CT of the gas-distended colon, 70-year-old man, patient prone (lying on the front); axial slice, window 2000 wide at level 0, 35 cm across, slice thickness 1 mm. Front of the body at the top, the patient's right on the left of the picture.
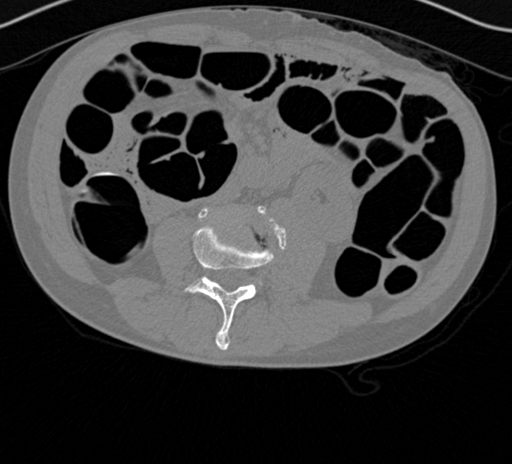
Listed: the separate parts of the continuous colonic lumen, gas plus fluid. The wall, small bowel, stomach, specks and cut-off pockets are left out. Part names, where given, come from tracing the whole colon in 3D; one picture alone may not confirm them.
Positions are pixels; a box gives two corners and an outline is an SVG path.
Level: about 4 cm above the iliac crests. Colon lumen: 2 pieces.
Ascending colon, on the patient's right, at x1=75 y1=176 x2=146 y2=263: 3.6 cm wide, gas, with bright residue at its wall. Descending colon, on the patient's left, at x1=385 y1=266 x2=416 y2=293: 1.5 cm wide, no fluid.
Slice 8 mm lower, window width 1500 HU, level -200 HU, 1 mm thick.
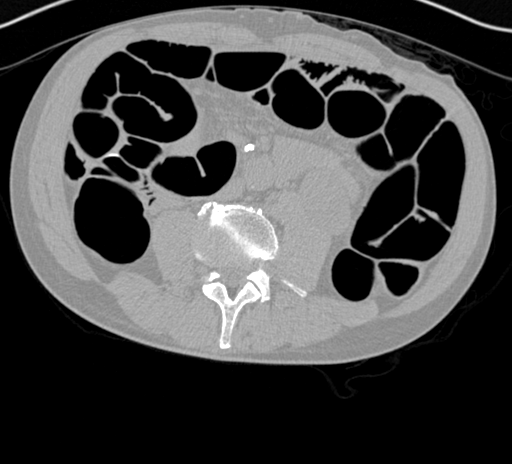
4 separate pieces of colon lumen.
Ascending colon, on the patient's right, at x1=75 y1=178 x2=149 y2=262: 4.5 cm wide, no fluid. Ascending colon near the cecum, on the patient's right, at outline M110 157L119 158L125 165L137 173V178L134 180H127L112 170L104 162L106 158Z: 0.9 cm wide, gas-filled; some tagged residue lies along the wall. Cecum-ascending junction, on the patient's right, at outline M129 137L148 142L156 145L159 148V151L145 167L136 166L121 155L120 151L124 146L132 145V143L128 139Z: 1.7 cm wide, filled with gas. Descending colon, on the patient's left, at x1=379 y1=262 x2=417 y2=294: 1.9 cm wide, no fluid.
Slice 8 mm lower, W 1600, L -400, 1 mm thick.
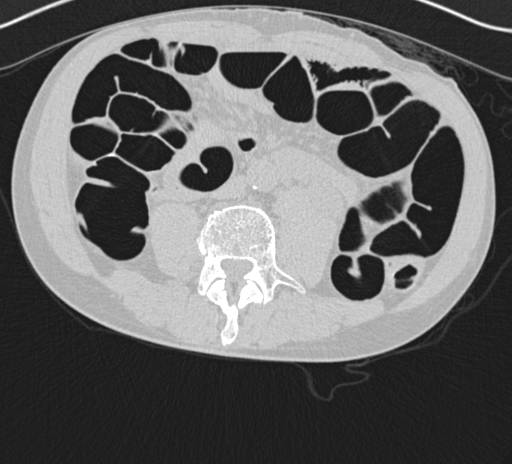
4 separate pieces of colon lumen.
Ascending colon, on the patient's right, at x1=76 y1=157 x2=148 y2=259: 3.5 cm wide, gas-filled, no fluid. Cecum-ascending junction, on the patient's right, at x1=116 y1=134 x2=173 y2=170: 2.3 cm wide, gas-filled, no fluid. Cecum near the ascending colon, on the patient's right, at x1=161 y1=130 x2=184 y2=147: 1.1 cm wide, filled with gas. Descending colon, on the patient's left, at x1=395 y1=265 x2=415 y2=287: 0.7 cm wide, gas-filled, no fluid.